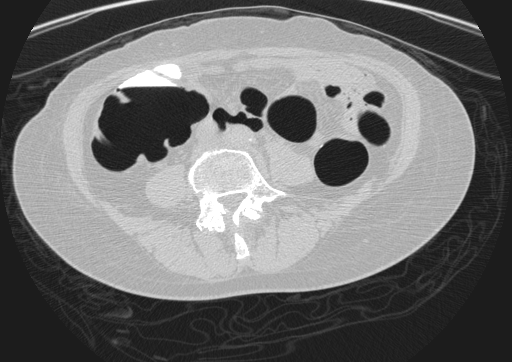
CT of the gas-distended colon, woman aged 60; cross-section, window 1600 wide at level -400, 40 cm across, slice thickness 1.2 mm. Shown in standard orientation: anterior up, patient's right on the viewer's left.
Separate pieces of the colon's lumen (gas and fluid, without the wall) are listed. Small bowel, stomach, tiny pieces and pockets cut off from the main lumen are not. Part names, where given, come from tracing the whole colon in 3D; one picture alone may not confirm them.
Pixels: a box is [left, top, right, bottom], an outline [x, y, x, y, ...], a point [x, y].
Position: prone (face down), as the fluid layers on the front side.
Height: at the top of the iliac crests. The open lumen of the colon shows in 4 places.
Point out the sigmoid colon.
On the patient's left, [268, 96, 315, 141], 3.4 cm wide, no fluid.
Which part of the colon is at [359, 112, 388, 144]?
Transverse colon, 2.0 cm wide, no fluid.
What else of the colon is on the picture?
Cecum near the ascending colon, on the patient's right, outline [164, 64, 174, 65, 174, 80, 179, 89, 193, 91, 205, 99, 206, 114, 189, 125, 189, 136, 182, 143, 170, 145, 166, 137, 162, 142, 166, 150, 163, 157, 151, 161, 141, 152, 124, 169, 103, 166, 94, 155, 92, 143, 94, 139, 109, 143, 99, 126, 106, 99, 112, 96, 120, 104, 130, 102, 119, 86], 4.6 cm wide, 15% of it is fluid, tagged bright, near 1040 HU, up to 20 mm deep, fluid at [119, 64, 179, 89].
Descending colon near the sigmoid colon, on the patient's left, [314, 139, 367, 185], 3.5 cm wide, gas-filled, no fluid.